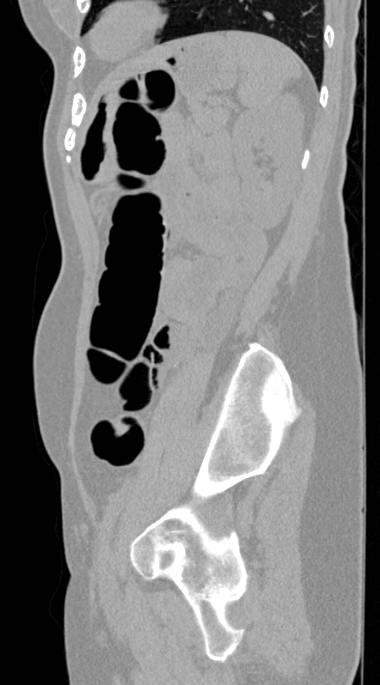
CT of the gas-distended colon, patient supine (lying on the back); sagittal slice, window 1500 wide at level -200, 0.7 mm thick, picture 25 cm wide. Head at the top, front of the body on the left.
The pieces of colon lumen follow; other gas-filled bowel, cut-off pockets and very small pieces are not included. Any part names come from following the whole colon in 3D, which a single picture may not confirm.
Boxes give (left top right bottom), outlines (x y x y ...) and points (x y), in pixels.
The plane lies 6 cm left of the midline. The open lumen of the colon shows in 7 places.
| Part | Place | Width | Content |
| --- | --- | --- | --- |
| transverse colon | outline (91 348 124 364 124 368 115 380 111 382 103 382 98 380 93 374 88 357 88 351) | 1.7 cm | gas-filled, no fluid |
| transverse colon | (90 193 163 359) | 4.0 cm | gas-filled, no fluid |
| sigmoid colon | (91 418 143 465) | 1.9 cm | gas only |
| transverse colon near the splenic flexure | (113 102 164 174) | 2.8 cm | gas-filled, no fluid |
| transverse colon | (119 175 141 188) | 0.8 cm | filled with gas |
| splenic flexure | (120 80 137 98) | 1.0 cm | no fluid |
| splenic flexure | (146 71 173 108) | 1.8 cm | filled with gas |